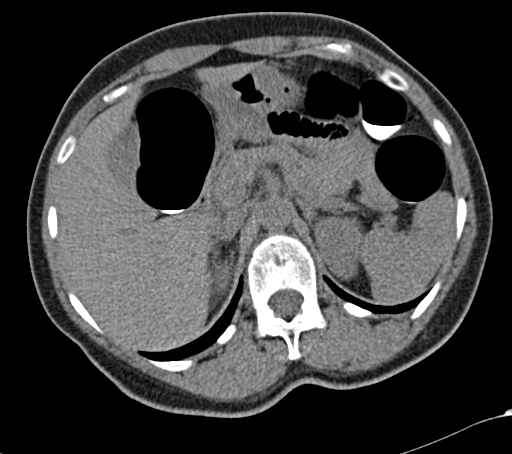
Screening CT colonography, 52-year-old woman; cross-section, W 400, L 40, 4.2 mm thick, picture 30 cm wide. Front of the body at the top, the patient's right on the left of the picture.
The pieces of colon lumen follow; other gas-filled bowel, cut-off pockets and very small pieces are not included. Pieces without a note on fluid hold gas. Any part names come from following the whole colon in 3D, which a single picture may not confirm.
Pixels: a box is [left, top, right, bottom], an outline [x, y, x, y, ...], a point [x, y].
Position: supine, as the fluid layers on the posterior side.
Level: about 12 cm above the top of the iliac crests. Colon lumen: 4 pieces.
Colonic loop, on the patient's right, at [139, 91, 212, 212]: 4.1 cm wide. Colonic loop, on the patient's left, at [313, 78, 352, 112]: 1.8 cm wide. Colonic loop, on the patient's left, at [363, 82, 404, 138]: 2.3 cm wide, 20% of it is fluid, tagged bright, near 1020 HU, up to 12 mm deep, fluid at [363, 119, 399, 138]. Colonic loop, on the patient's left, at [377, 137, 442, 199]: 3.5 cm wide.
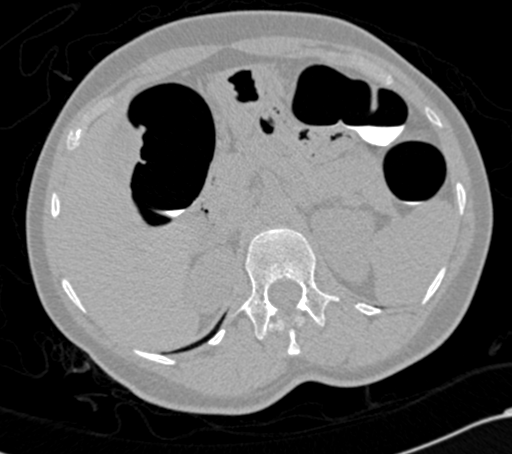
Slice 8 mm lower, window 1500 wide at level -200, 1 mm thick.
Colon lumen: 3 pieces.
Colonic loop, on the patient's right, at [128, 84, 214, 225]: 4.1 cm wide, under 5% fluid, tagged (960 HU), up to 4 mm deep, fluid at [166, 208, 182, 214]. Colonic loop, on the patient's left, at outline [316, 65, 364, 82, 369, 89, 371, 114, 379, 106, 380, 89, 400, 97, 406, 106, 406, 117, 398, 135, 388, 144, 379, 145, 347, 128, 341, 118, 330, 124, 300, 120, 293, 111, 299, 77]: 3.2 cm wide, about 15% fluid, contrast-tagged, about 1020 HU, up to 13 mm deep, fluid at [345, 123, 403, 145]. Colonic loop, on the patient's left, at [384, 142, 445, 204]: 3.5 cm wide.
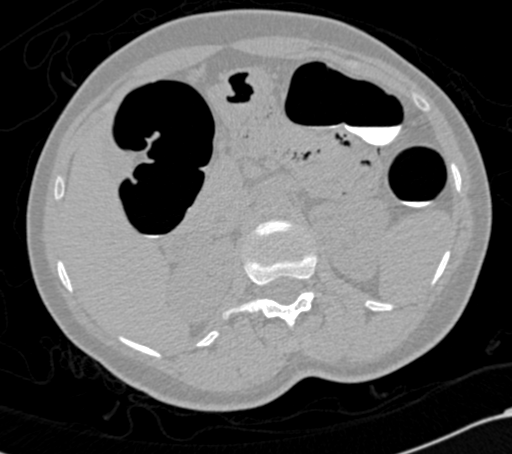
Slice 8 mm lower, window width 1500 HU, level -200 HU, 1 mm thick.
3 separate pieces of colon lumen.
Colonic loop, on the patient's right, at [113, 81, 213, 237]: 3.4 cm wide. Colonic loop, on the patient's left, at outline [313, 62, 323, 63, 327, 69, 350, 79, 368, 82, 393, 96, 402, 110, 395, 136, 376, 145, 344, 127, 319, 128, 293, 121, 285, 107, 292, 77, 299, 67]: 3.4 cm wide, fluid fills about 15%, tagged bright, near 1020 HU, fluid at [333, 122, 400, 145]. Colonic loop, on the patient's left, at [389, 147, 446, 207]: 3.2 cm wide, fluid fills about 5%, tagged bright, near 710 HU, up to 5 mm deep, fluid at [401, 199, 431, 207].